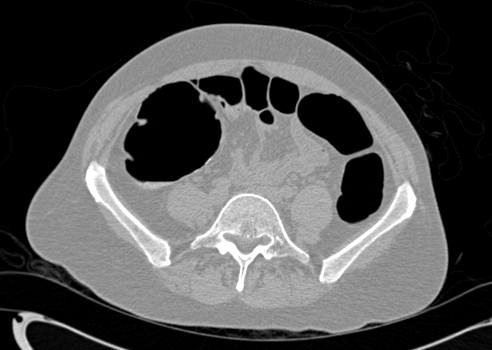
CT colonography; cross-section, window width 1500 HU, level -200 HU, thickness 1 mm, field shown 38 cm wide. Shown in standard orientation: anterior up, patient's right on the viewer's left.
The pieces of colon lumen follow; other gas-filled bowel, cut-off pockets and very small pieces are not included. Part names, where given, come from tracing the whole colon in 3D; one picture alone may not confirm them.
Positions are pixels; a box gives two corners and an outline is an SVG path.
The fluid lies against the posterior wall of the bowel, so the patient is supine (lying on the back).
Height: about 1 cm below the iliac crests. The open lumen of the colon shows in 3 places.
1. Cecum near the ascending colon, on the patient's right: x1=125 y1=82 x2=220 y2=187; 5.6 cm wide; a little fluid, about 150 HU, up to 5 mm deep, fluid at x1=141 y1=181 x2=167 y2=187.
2. Sigmoid colon near the descending colon, on the patient's left: outline M315 93L332 94L347 101L363 121L371 136V144L345 154L326 138L305 126L298 115V106L304 97Z; 3.4 cm wide; no fluid.
3. Sigmoid-descending junction, on the patient's left: x1=337 y1=153 x2=382 y2=222; 3.1 cm wide; filled with gas.